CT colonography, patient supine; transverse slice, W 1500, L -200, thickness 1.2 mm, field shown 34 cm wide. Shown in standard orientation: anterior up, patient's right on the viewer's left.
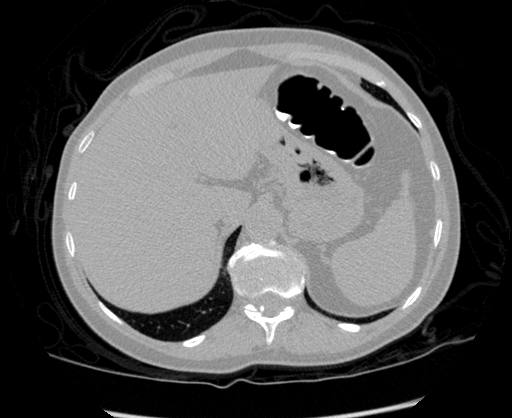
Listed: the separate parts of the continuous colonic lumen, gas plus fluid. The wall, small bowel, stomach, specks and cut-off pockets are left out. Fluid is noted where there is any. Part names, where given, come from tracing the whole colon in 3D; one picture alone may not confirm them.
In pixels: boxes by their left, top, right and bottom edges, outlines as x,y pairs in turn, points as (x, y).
The slice lies about 15 cm above the top of the iliac crests. 2 separate pieces of colon lumen.
1. Splenic flexure, on the patient's left: outline (295,76,316,80,317,90,327,88,329,98,341,99,341,111,348,107,354,110,369,140,353,156,340,157,335,150,319,145,314,133,303,133,301,123,292,128,286,120,277,117,279,87); 2.9 cm wide; about 5% fluid, contrast-tagged, about 1210 HU, fluid at (l=275, t=109, r=299, b=128).
2. Splenic flexure, on the patient's left: (l=355, t=148, r=373, b=164); 0.5 cm wide.